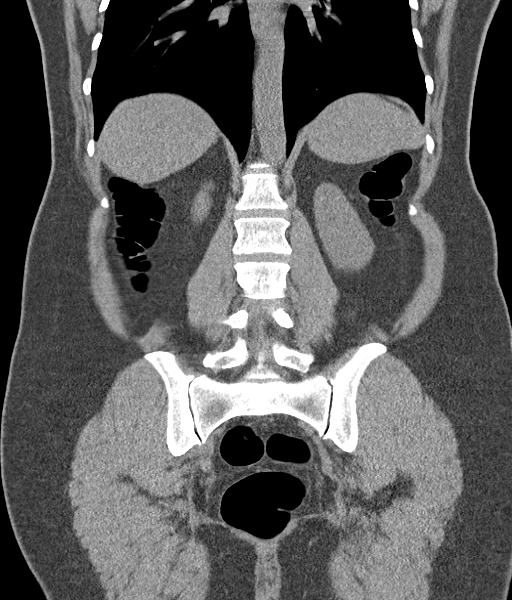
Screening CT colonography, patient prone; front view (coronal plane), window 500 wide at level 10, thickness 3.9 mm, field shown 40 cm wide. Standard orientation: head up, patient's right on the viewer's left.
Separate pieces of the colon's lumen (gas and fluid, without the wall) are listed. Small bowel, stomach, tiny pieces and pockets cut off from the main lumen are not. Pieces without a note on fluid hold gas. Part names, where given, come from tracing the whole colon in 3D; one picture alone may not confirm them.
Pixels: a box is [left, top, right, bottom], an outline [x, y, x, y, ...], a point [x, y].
The open lumen of the colon shows in 6 places.
| Part | Side | Place | Width |
| --- | --- | --- | --- |
| right colic (hepatic) flexure running into the ascending colon | on the patient's right | outline [114, 179, 133, 183, 141, 190, 154, 194, 162, 206, 159, 219, 152, 216, 147, 218, 148, 221, 158, 224, 149, 244, 145, 246, 135, 239, 131, 241, 142, 250, 137, 250, 134, 254, 129, 254, 122, 247, 121, 240, 127, 240, 128, 237, 122, 236, 119, 232, 125, 225, 119, 218, 123, 218, 125, 214, 118, 213, 114, 194, 119, 194, 125, 189, 123, 187, 113, 189, 110, 184] | 2.5 cm |
| sigmoid colon | near the midline | [221, 428, 262, 464] | 1.9 cm |
| rectum near the sigmoid colon | near the midline | [222, 473, 302, 537] | 3.9 cm |
| sigmoid colon | near the midline | [267, 435, 307, 460] | 1.8 cm |
| left colic (splenic) flexure | on the patient's left | outline [399, 154, 407, 155, 410, 165, 398, 178, 400, 183, 398, 193, 390, 197, 374, 197, 365, 193, 361, 189, 362, 177, 367, 173, 376, 174, 378, 172, 377, 168, 381, 163] | 2.1 cm |
| descending colon near the left colic (splenic) flexure | on the patient's left | [370, 202, 391, 215] | 1.0 cm |